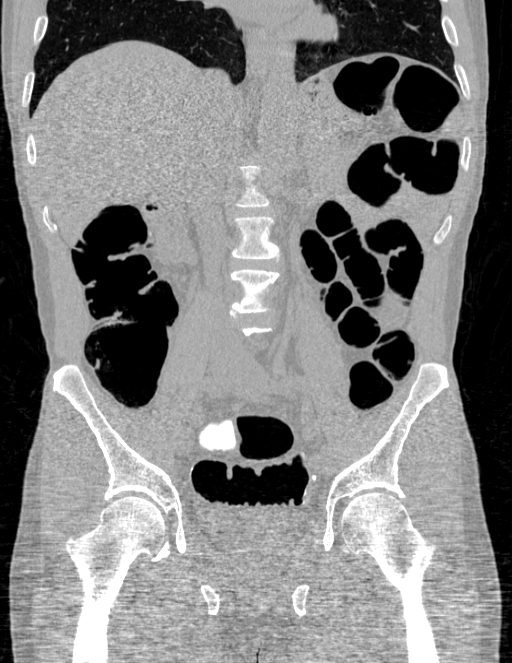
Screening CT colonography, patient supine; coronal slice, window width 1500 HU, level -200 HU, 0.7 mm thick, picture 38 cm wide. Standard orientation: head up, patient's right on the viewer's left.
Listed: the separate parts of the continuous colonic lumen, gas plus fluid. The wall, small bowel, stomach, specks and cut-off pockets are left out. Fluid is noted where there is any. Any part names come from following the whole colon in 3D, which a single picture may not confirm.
Boxes give (left top right bottom), outlines (x y x y ...) and points (x y), in pixels.
Colon lumen: 8 pieces.
1. Ascending colon near the cecum, on the patient's right: outline (123 205 138 211 146 237 106 259 141 254 150 265 146 273 153 271 156 278 137 294 165 282 177 304 177 315 165 325 167 347 154 392 146 403 130 406 102 385 96 371 102 358 89 362 85 345 101 328 138 321 121 317 117 308 95 318 86 289 97 281 83 283 72 257 72 249 84 251 76 246 87 244 83 233 102 211); 4.5 cm wide.
2. Sigmoid colon, across the midline: (192 455 307 505); 2.6 cm wide; gas-filled; some tagged residue lies along the wall.
3. Sigmoid colon, near the midline: (200 422 234 448); 1.7 cm wide; fluid-filled, almost no gas, contrast-tagged, about 880 HU.
4. Sigmoid colon, near the midline: (237 416 292 458); 3.0 cm wide.
5. Transverse colon, on the patient's left: outline (382 57 395 59 398 68 381 92 383 97 380 106 368 105 371 109 376 108 375 113 364 114 362 109 357 110 342 102 334 89 334 82 341 70 352 62 371 64); 3.3 cm wide.
6. Descending colon, on the patient's left: (348 137 458 205); 2.7 cm wide.
7. Junction of the sigmoid and descending colon, on the patient's left: (350 362 392 408); 2.5 cm wide.
8. Left colic (splenic) flexure, on the patient's left: (394 66 458 131); 4.0 cm wide.